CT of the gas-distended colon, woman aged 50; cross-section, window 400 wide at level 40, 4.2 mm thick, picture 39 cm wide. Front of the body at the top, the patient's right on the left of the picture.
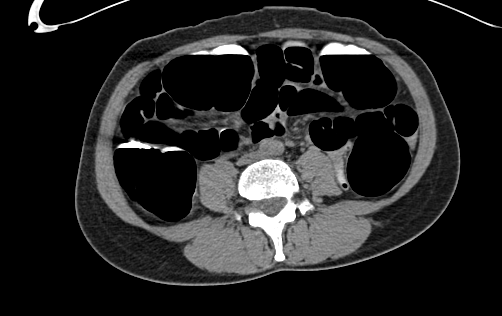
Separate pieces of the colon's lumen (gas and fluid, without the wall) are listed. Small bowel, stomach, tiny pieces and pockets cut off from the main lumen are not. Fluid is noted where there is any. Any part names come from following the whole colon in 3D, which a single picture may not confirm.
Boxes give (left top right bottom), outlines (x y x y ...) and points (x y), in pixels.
Position: prone (face down), as the fluid layers on the front side.
The slice lies about 2 cm above the top of the iliac crests. Colon lumen: 4 pieces.
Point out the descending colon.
On the patient's left, (348 132 409 194), 4.3 cm wide.
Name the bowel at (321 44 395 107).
Transverse colon, 3.7 cm wide, about 15% fluid, tagged (500 HU), up to 9 mm deep, fluid at (321 44 370 55).
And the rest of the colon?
Cecum near the ascending colon, on the patient's right, (115 140 195 219), 4.2 cm wide, fluid fills about 5%, tagged bright, near 1020 HU, up to 9 mm deep, fluid at (120 140 150 150).
Transverse colon, on the patient's right, (163 45 251 109), 4.4 cm wide, fluid fills about 10%, tagged (520 HU), up to 9 mm deep, fluid at (204 45 247 56).